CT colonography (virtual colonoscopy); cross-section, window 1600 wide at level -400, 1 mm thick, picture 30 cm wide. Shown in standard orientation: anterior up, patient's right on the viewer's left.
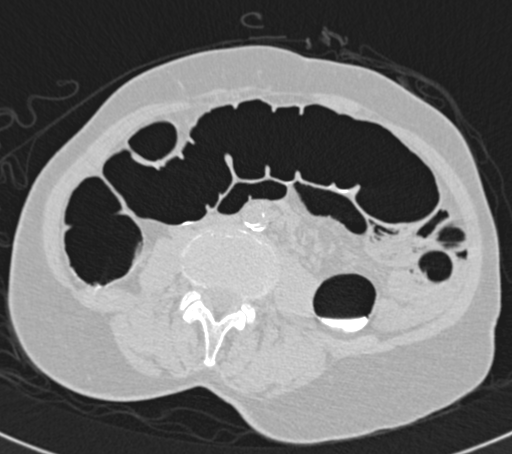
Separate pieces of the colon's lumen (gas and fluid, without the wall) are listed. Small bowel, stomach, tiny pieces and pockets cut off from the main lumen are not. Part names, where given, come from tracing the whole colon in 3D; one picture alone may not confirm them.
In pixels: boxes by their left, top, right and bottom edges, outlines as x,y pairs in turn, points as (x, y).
Position: supine (lying on the back), as the fluid layers on the posterior side.
Level: about 4 cm above the iliac crests. 4 separate pieces of colon lumen.
Ascending colon, on the patient's right, at (l=65, t=177, r=141, b=284): 3.9 cm wide, filled with gas. Transverse colon, across the midline, at outline (254,100,272,113,297,107,301,116,305,107,318,105,379,125,428,168,437,202,418,219,388,222,358,203,359,183,321,184,303,178,298,169,284,180,272,176,268,164,261,177,243,178,225,152,231,180,213,206,206,203,198,219,167,223,136,214,103,172,122,151,157,171,176,157,183,160,187,143,195,144,190,134,200,118): 4.2 cm wide, gas, with bright residue at its wall. Transverse colon, on the patient's right, at (l=129, t=123, r=175, b=160): 2.0 cm wide, gas only. Descending colon, on the patient's left, at (l=314, t=275, r=374, b=331): 3.1 cm wide, 20% of it is fluid, tagged bright, near 940 HU, up to 10 mm deep, fluid at (l=318, t=315, r=366, b=331).